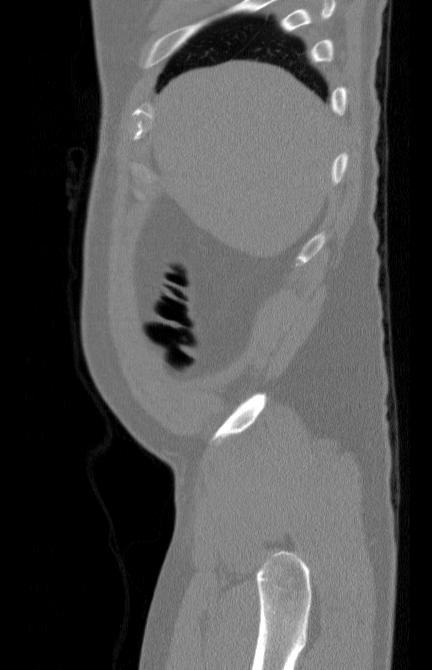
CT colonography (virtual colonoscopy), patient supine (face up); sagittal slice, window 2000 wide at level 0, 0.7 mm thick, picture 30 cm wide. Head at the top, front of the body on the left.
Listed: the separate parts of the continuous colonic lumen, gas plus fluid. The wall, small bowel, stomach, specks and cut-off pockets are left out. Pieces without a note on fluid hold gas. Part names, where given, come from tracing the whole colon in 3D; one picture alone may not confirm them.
In pixels: boxes by their left, top, right and bottom edges, outlines as x,y pairs in turn, points as (x, y).
The plane lies 12 cm right of the midline. Colon lumen: 3 pieces.
1. Cecum near the ascending colon: outline (150,325,162,325,169,326,174,329,186,329,192,341,187,343,178,342,176,347,185,354,190,361,186,364,185,362,184,364,179,365,174,364,173,362,172,364,169,359,170,350,167,346,155,341,147,332,147,327); 1.4 cm wide.
2. Upper cecum or lowest ascending colon: outline (166,296,168,299,183,305,183,312,189,322,188,326,180,323,175,319,166,318,161,315,158,310,158,304,164,303,165,301,162,297); 1.3 cm wide.
3. Ascending colon: (l=167, t=275, r=185, b=285); 0.7 cm wide.